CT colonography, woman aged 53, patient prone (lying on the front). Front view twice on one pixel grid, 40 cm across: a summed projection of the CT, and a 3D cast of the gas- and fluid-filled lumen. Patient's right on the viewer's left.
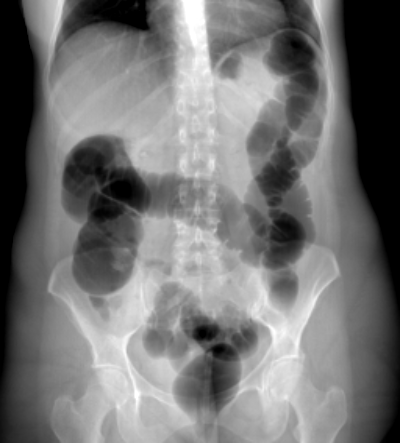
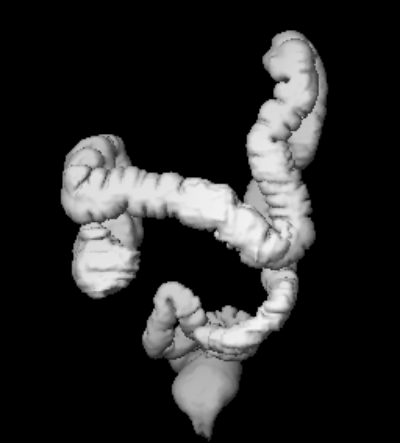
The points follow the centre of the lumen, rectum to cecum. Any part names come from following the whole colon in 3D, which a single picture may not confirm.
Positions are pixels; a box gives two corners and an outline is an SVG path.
Rectum: (x=208, y=431) -> (x=219, y=396) -> (x=224, y=369) -> (x=218, y=358).
Upper rectum or lowest sigmoid colon: (x=218, y=358) -> (x=182, y=358) -> (x=202, y=334).
Sigmoid colon: (x=202, y=334) -> (x=189, y=335) -> (x=157, y=346) -> (x=162, y=321) -> (x=173, y=291) -> (x=190, y=319) -> (x=215, y=327) -> (x=248, y=332) -> (x=235, y=351) -> (x=205, y=337) -> (x=232, y=342) -> (x=266, y=324) -> (x=279, y=310).
Junction of the sigmoid and descending colon: (x=279, y=310) -> (x=285, y=288) -> (x=282, y=260) -> (x=291, y=242).
Descending colon: (x=291, y=242) -> (x=267, y=220) -> (x=271, y=185) -> (x=295, y=156) -> (x=308, y=126) -> (x=309, y=90) -> (x=301, y=63).
Left colic (splenic) flexure: (x=301, y=63) -> (x=288, y=52) -> (x=296, y=70).
Transverse colon: (x=296, y=70) -> (x=292, y=105) -> (x=267, y=134) -> (x=271, y=167) -> (x=290, y=202) -> (x=290, y=239) -> (x=257, y=247) -> (x=229, y=219) -> (x=193, y=207) -> (x=159, y=196) -> (x=120, y=193) -> (x=84, y=195) -> (x=82, y=180).
Hepatic flexure: (x=82, y=180) -> (x=93, y=155) -> (x=115, y=170).
Ascending colon: (x=115, y=170) -> (x=122, y=199) -> (x=119, y=226).
Cecum-ascending junction: (x=119, y=226) -> (x=105, y=257).
Cecum: (x=105, y=257) -> (x=108, y=266) -> (x=115, y=263).
Centerline length 174 cm. It holds 1,670 mL of gas and 160 mL of fluid. Most fluid lies in the transverse colon (50 mL). Widest in the cecum-ascending junction, 4.5 cm. The splenic flexure is 19 cm and the hepatic flexure 8 cm above the iliac crests.